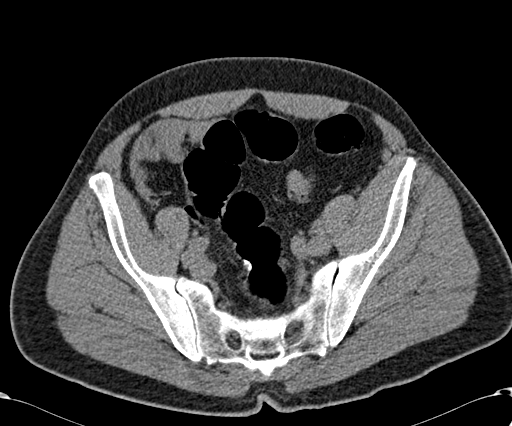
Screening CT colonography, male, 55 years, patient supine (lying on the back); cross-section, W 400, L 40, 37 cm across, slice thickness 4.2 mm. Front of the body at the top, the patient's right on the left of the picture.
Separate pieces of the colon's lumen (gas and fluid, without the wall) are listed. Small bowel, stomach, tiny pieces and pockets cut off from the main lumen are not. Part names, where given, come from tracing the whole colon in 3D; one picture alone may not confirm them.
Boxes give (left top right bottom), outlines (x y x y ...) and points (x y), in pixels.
The slice lies about 8 cm below the top of the iliac crests. Colon lumen: 5 pieces.
Sigmoid colon, on the patient's right, at outline (226 121 234 126 241 138 243 157 239 161 222 158 224 165 237 168 238 175 224 199 219 201 221 205 216 214 212 214 199 206 198 198 201 194 191 187 185 163 196 150 201 151 201 156 208 152 204 139 215 125): 2.7 cm wide, gas-filled, no fluid. Sigmoid colon near the rectum, near the midline, at outline (239 194 254 199 260 208 261 220 253 229 255 231 262 228 276 240 277 253 273 266 277 270 282 288 275 296 271 296 251 278 253 263 244 256 239 241 226 223 227 207): 2.4 cm wide, gas-filled; some tagged residue lies along the wall. Sigmoid colon, near the midline, at (236 113 253 129): 0.9 cm wide, filled with gas. Sigmoid colon, near the midline, at (251 118 296 159): 2.6 cm wide, gas-filled, no fluid. Sigmoid colon, on the patient's left, at outline (340 115 354 120 360 129 361 136 355 141 345 130 340 135 340 139 347 147 344 150 341 149 336 151 331 150 328 147 327 141 323 137 317 135 316 129 322 122): 1.5 cm wide, gas-filled, no fluid.